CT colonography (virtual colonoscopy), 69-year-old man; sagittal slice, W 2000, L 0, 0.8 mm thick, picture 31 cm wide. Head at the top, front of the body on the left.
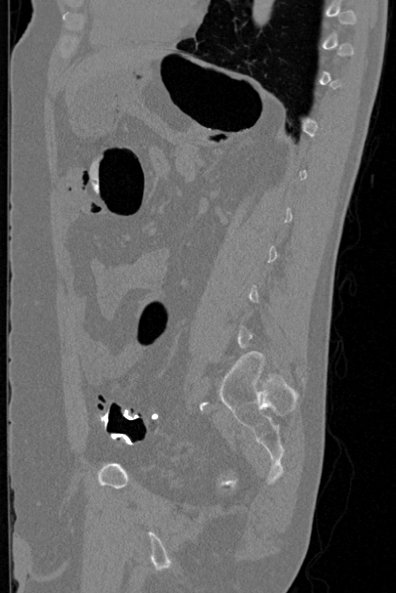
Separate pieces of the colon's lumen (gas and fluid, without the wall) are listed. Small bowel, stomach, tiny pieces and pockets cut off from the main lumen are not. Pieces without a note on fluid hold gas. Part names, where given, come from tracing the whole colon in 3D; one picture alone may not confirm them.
Positions are pixels; a box gives two corners and an outline is an SVG path.
The fluid lies against the anterior wall of the bowel, so the patient is prone (face down).
The plane lies 4 cm left of the midline. Colon lumen: 4 pieces.
| Part | Place | Width | Content |
| --- | --- | --- | --- |
| colonic loop | x1=89 y1=149 x2=143 y2=214 | 3.8 cm | 10% of it is fluid, contrast-tagged, about 330 HU, up to 9 mm deep, fluid at x1=89 y1=161 x2=100 y2=193 |
| colonic loop | outline M113 404L119 407V412L122 417L137 416L141 419L145 428L142 438L127 442L119 436L112 437L111 434L116 432L108 431L107 426L109 422L110 409Z | 2.1 cm | fluid fills about 15%, tagged (1660 HU), up to 17 mm deep, fluid at x1=125 y1=417 x2=138 y2=419 and x1=111 y1=433 x2=132 y2=442 |
| colonic loop | x1=138 y1=302 x2=166 y2=344 | 2.0 cm | gas |
| colonic loop | outline M171 54L205 70L248 83L261 103L255 122L236 131L223 130L205 126L180 109L161 74L162 61Z | 4.2 cm | gas |